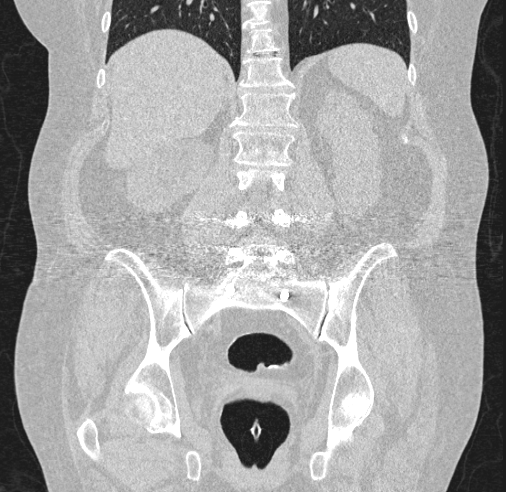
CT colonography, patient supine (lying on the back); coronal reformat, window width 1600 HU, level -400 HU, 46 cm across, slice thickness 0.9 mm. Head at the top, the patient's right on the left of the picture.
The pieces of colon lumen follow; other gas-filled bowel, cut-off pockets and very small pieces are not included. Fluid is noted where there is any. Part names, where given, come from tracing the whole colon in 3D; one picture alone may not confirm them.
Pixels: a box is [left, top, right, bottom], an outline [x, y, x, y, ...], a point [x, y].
The open lumen of the colon shows in 2 places.
Rectum, across the midline, at [221, 400, 289, 468]: 4.9 cm wide, gas, with bright residue at its wall. Sigmoid colon near the rectum, near the midline, at [228, 333, 291, 371]: 2.8 cm wide, gas, with bright residue at its wall.